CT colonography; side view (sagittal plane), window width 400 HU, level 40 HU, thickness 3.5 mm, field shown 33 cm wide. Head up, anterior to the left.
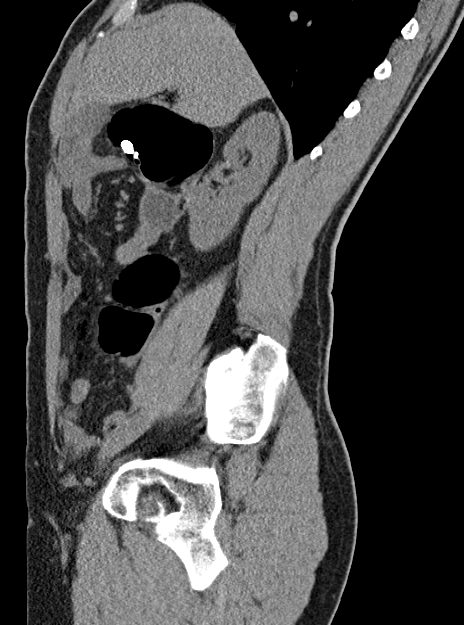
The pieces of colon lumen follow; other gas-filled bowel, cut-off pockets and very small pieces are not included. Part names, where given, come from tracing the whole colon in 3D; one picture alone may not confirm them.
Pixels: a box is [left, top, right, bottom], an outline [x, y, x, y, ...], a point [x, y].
Position: prone, as the fluid layers on the anterior side.
The plane lies 5 cm right of the midline. Colon lumen: 3 pieces.
1. Cecum: [100, 307, 150, 353]; 2.6 cm wide; no fluid.
2. Transverse colon near the hepatic flexure: [112, 107, 211, 180]; 4.1 cm wide; 5% of it is fluid, contrast-tagged, about 1900 HU, up to 13 mm deep, fluid at [121, 140, 139, 157].
3. Ascending colon near the cecum: [115, 257, 174, 304]; 3.0 cm wide; no fluid.